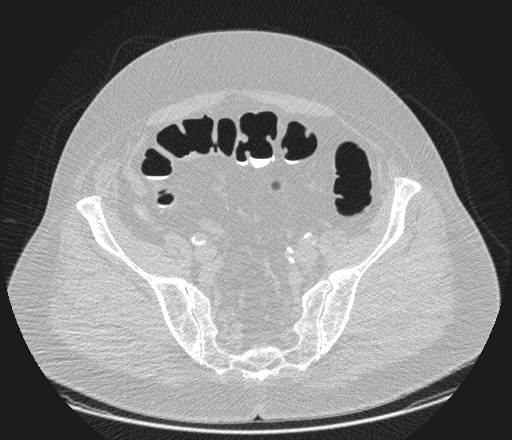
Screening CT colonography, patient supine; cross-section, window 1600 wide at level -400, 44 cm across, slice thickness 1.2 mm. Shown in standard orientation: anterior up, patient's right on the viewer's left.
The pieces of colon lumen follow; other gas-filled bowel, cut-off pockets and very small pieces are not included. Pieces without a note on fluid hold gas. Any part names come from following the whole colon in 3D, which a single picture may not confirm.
Positions are pixels; a box gives two corners and an outline is an SVG path.
Level: about 8 cm below the top of the iliac crests. The open lumen of the colon shows in 7 places.
1. Colon, on the patient's right: x1=142 y1=149 x2=170 y2=175; 1.8 cm wide; gas-filled; some tagged residue lies along the wall.
2. Colon, on the patient's right: outline M204 116L212 120L210 139L212 144L216 145L215 151V147L211 145L207 152L203 153L193 149L188 153L177 156L157 141L158 133L171 125H175L185 135L187 133L183 121L199 120Z; 2.1 cm wide.
3. Colon, on the patient's right: x1=158 y1=194 x2=172 y2=207; 0.8 cm wide.
4. Colon, near the midline: x1=218 y1=119 x2=235 y2=154; 1.5 cm wide.
5. Colon, near the midline: x1=236 y1=112 x2=276 y2=160; 2.1 cm wide; gas, with bright residue at its wall.
6. Colon, on the patient's left: x1=282 y1=122 x2=316 y2=159; 1.9 cm wide; gas, with bright residue at its wall.
7. Colon, on the patient's left: x1=334 y1=142 x2=370 y2=214; 2.7 cm wide.